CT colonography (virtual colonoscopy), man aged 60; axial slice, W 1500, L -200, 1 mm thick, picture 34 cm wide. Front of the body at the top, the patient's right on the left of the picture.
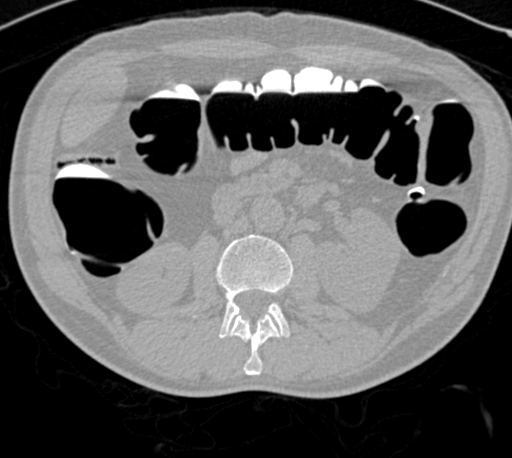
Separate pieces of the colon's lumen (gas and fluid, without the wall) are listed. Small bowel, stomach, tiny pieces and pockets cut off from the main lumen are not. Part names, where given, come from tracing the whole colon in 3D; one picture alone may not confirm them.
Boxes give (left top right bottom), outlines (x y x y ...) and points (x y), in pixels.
Patient prone: fluid settles along the anterior wall.
Height: about 8 cm above the iliac crests. The open lumen of the colon shows in 6 places.
| Part | Side | Place | Width | Content |
| --- | --- | --- | --- | --- |
| ascending colon near the right colic (hepatic) flexure | on the patient's right | (53 164 162 262) | 4.9 cm | 10% of it is fluid, tagged bright, near 910 HU, up to 11 mm deep, fluid at (57 164 109 180) |
| ascending colon near the right colic (hepatic) flexure | on the patient's right | (83 261 119 276) | 0.8 cm | filled with gas |
| transverse colon | on the patient's right | (130 85 199 173) | 3.5 cm | about 10% fluid, contrast-tagged, about 720 HU, up to 11 mm deep, fluid at (150 85 198 101) |
| transverse colon | on the patient's left | outline (306 67 356 84 372 80 385 93 400 96 392 115 408 106 404 124 415 121 413 182 399 184 395 172 387 178 375 169 388 128 367 158 346 149 348 134 334 142 332 126 320 143 303 143 294 117 289 146 276 146 270 135 270 149 254 148 248 131 243 149 232 149 226 134 218 143 207 106 220 82 259 86 270 71 295 75) | 3.9 cm | 20% of it is fluid, contrast-tagged, about 760 HU, up to 21 mm deep, fluid at (214 67 379 98) |
| descending colon | on the patient's left | (397 200 465 255) | 3.2 cm | filled with gas |
| transverse colon | on the patient's left | (426 104 472 184) | 2.7 cm | gas-filled, no fluid |